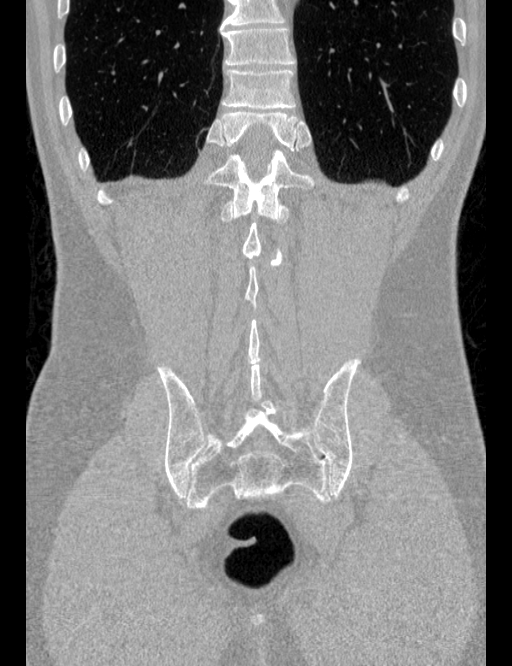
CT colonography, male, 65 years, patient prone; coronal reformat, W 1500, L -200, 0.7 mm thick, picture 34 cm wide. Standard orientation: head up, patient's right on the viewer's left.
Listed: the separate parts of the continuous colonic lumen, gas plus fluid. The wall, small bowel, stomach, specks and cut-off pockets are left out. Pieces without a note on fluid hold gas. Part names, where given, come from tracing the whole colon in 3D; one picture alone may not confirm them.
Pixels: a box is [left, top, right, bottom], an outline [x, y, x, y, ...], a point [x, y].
Colon lumen: one piece.
Rectum, near the midline, at [226, 515, 292, 586]: 2.5 cm wide.